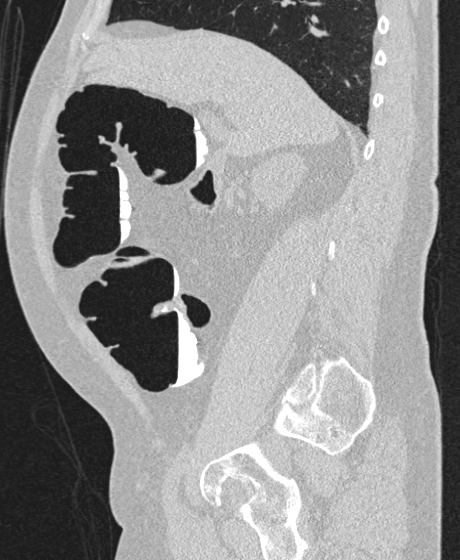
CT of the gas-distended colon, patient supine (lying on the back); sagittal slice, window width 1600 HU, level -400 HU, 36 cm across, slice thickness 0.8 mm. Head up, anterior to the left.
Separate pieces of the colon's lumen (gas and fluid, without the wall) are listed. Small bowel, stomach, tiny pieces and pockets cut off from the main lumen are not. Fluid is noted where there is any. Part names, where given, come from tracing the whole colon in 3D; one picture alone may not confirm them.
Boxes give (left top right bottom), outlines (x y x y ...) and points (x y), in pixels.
The plane lies 5 cm right of the midline. The open lumen of the colon shows in 3 places.
| Part | Place | Width | Content |
| --- | --- | --- | --- |
| stretch from the transverse colon to the ascending colon | outline (90 85 135 90 195 117 207 153 179 181 160 183 156 179 167 171 155 167 145 174 136 150 120 143 121 121 114 123 113 141 98 134 98 143 115 156 109 165 124 175 128 234 109 252 62 265 54 243 62 219 76 216 63 204 65 191 74 187 67 182 72 175 98 171 65 169 59 152 68 145 59 142 65 134 56 127 69 97) | 4.8 cm | fluid fills about 5%, contrast-tagged, about 1080 HU, up to 11 mm deep, fluid at (193 120 207 166) and (117 170 130 242) |
| cecum near the ascending colon | outline (157 258 175 268 178 289 170 299 155 303 149 316 182 313 196 340 196 361 203 365 202 372 190 381 157 391 141 386 134 374 111 354 120 344 105 346 87 324 98 317 85 316 79 307 84 290 93 282 108 285 102 278 106 270 132 268) | 5.4 cm | fluid fills about 15%, contrast-tagged, about 1190 HU, fluid at (173 270 178 294) and (168 312 203 386) |
| upper cecum or lowest ascending colon | (117 247 147 255) | 0.7 cm | gas |